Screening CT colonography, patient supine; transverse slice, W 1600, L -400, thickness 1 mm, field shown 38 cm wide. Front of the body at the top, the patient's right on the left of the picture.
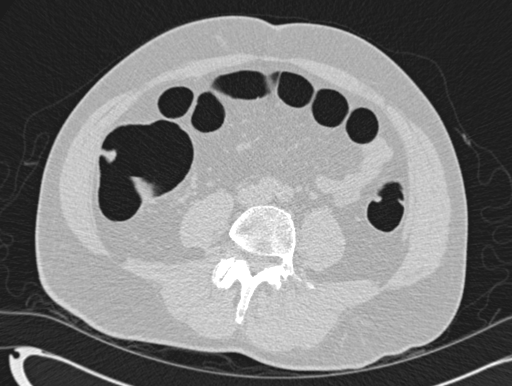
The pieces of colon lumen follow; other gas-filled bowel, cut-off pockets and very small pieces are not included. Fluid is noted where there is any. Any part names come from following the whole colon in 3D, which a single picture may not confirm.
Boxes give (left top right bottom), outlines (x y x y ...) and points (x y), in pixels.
The slice lies about 1 cm above the iliac crests. The open lumen of the colon shows in 2 places.
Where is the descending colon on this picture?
On the patient's left, (368 183 402 231), 2.1 cm wide.
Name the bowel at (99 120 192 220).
Cecum, 4.4 cm wide.